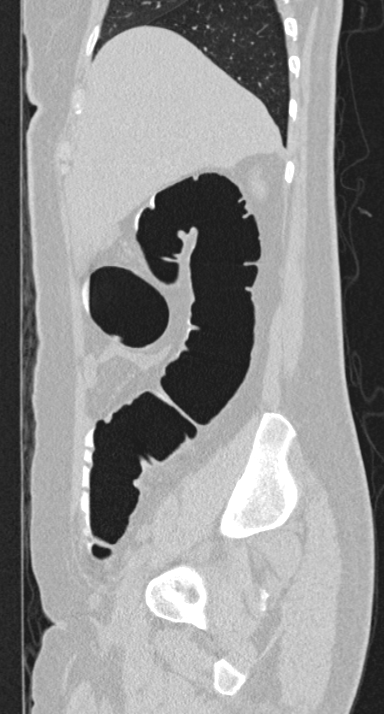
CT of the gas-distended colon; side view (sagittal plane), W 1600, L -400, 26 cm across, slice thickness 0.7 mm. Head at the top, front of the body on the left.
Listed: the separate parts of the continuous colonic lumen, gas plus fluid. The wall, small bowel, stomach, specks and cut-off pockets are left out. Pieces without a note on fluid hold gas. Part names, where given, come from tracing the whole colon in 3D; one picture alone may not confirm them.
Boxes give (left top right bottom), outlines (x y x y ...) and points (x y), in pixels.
The fluid lies against the anterior wall of the bowel, so the patient is prone.
The plane lies 8 cm right of the midline. Colon lumen: 4 pieces.
| Part | Place | Width | Content |
| --- | --- | --- | --- |
| ascending colon near the cecum | outline (144 393 174 408 195 427 195 434 190 437 185 432 183 440 161 460 148 453 147 459 138 456 140 472 131 482 138 491 137 500 122 534 114 543 92 535 89 544 82 535 85 515 81 507 86 437 96 429 98 421 110 423 114 413 130 406) | 3.7 cm | about 10% fluid, tagged bright, near 430 HU, up to 10 mm deep, fluid at (81 431 95 544) |
| transverse colon | (82 267 168 347) | 4.1 cm | about 5% fluid, tagged bright, near 350 HU, up to 5 mm deep, fluid at (82 282 89 312) |
| upper cecum or lowest ascending colon | (92 544 109 558) | 0.6 cm | gas |
| hepatic flexure running into the ascending colon | outline (204 173 223 176 238 189 236 201 244 201 246 211 241 217 252 216 258 232 259 257 242 262 256 267 251 286 244 287 253 308 247 369 230 398 203 424 161 383 166 367 188 351 190 332 200 329 191 322 196 300 190 265 199 231 194 225 187 233 178 229 180 251 175 258 160 256 177 264 172 282 151 270 137 234 142 213 155 209 160 191) | 4.3 cm | gas, with bright residue at its wall |